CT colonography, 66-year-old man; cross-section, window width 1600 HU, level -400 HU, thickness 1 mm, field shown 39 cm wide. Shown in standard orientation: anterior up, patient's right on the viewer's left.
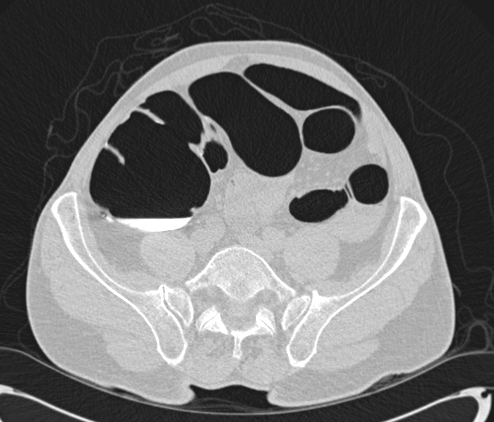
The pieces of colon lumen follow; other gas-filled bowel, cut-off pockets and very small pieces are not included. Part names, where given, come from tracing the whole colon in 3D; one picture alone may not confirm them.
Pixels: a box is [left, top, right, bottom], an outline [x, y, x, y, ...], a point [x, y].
Position: supine, as the fluid layers on the posterior side.
Height: about 4 cm below the iliac crests. 2 separate pieces of colon lumen.
1. Colon, on the patient's right: [90, 91, 209, 234]; 6.3 cm wide; 10% of it is fluid, tagged (870 HU), up to 16 mm deep, fluid at [109, 215, 189, 234].
2. Colon, across the midline: outline [223, 72, 241, 77, 294, 121, 301, 149, 298, 160, 286, 173, 266, 175, 248, 166, 224, 128, 196, 106, 190, 86, 205, 76]; 4.9 cm wide; filled with gas.